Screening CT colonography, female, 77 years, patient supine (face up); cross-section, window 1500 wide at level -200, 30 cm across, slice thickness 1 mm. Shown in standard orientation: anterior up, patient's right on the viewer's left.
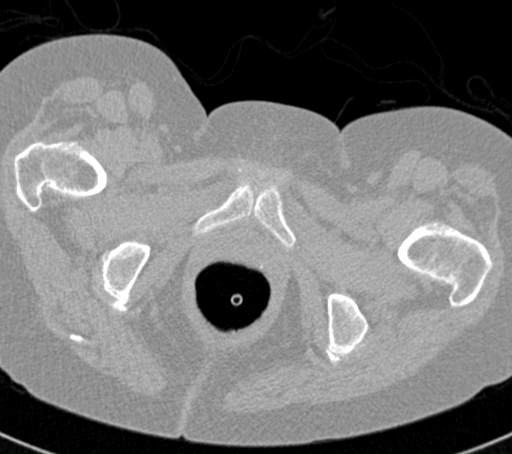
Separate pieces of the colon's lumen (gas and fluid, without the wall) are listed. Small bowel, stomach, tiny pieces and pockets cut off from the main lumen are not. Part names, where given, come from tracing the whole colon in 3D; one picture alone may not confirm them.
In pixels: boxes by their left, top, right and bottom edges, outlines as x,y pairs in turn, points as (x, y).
The slice lies about 15 cm below the iliac crests. The open lumen of the colon shows in one place.
1. Rectum: (l=196, t=263, r=269, b=330); 3.6 cm wide; no fluid.
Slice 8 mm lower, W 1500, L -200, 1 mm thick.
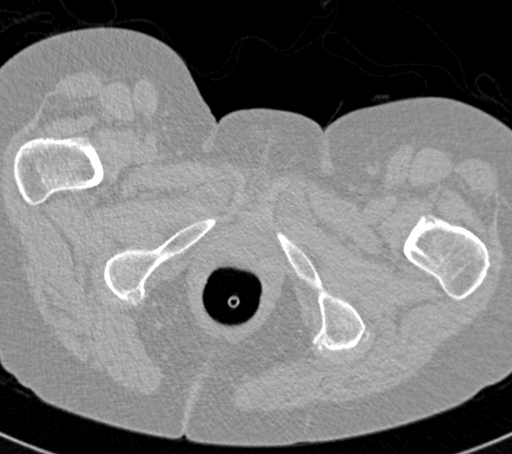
The open lumen of the colon shows in one place.
1. Rectum: (l=203, t=269, r=260, b=323); 3.1 cm wide; no fluid.
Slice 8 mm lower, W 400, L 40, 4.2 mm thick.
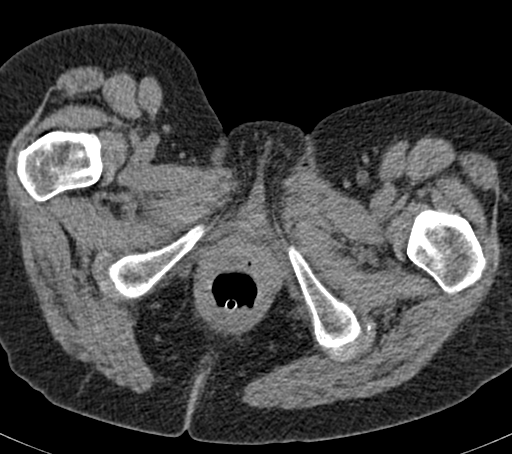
One piece of colon lumen.
1. Rectum: (l=214, t=276, r=255, b=305); 1.2 cm wide; gas-filled, no fluid.